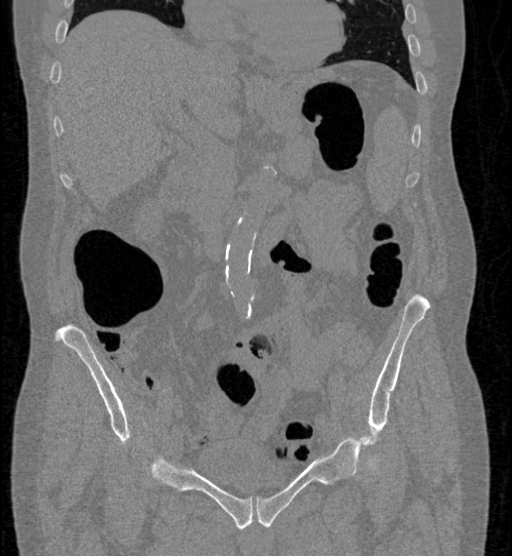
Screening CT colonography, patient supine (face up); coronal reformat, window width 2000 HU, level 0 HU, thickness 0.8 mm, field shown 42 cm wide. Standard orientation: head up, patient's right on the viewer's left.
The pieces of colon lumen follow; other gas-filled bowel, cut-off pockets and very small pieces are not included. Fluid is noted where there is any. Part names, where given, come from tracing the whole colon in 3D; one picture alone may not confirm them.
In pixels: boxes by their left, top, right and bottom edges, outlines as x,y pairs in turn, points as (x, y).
7 separate pieces of colon lumen.
1. Cecum, on the patient's right: (l=75, t=230, r=162, b=326); 5.9 cm wide.
2. Sigmoid colon, near the midline: (l=217, t=365, r=254, b=405); 2.3 cm wide.
3. Sigmoid colon, on the patient's left: (l=286, t=422, r=311, b=438); 1.3 cm wide.
4. Sigmoid colon, on the patient's left: (l=295, t=446, r=308, b=459); 0.8 cm wide.
5. Descending colon running into the splenic flexure, on the patient's left: (l=302, t=83, r=363, b=170); 3.6 cm wide.
6. Descending colon near the sigmoid colon, on the patient's left: (l=367, t=243, r=401, b=306); 2.3 cm wide.
7. Descending colon, on the patient's left: (l=374, t=224, r=391, b=239); 1.1 cm wide.